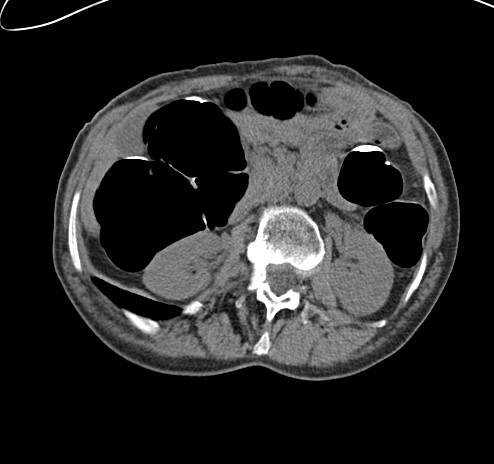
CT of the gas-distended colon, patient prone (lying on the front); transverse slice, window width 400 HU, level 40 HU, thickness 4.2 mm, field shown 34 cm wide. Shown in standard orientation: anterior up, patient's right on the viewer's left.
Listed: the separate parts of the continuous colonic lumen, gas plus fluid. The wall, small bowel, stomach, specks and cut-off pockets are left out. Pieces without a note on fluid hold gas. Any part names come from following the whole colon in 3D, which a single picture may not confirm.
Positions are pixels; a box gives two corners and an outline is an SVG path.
The slice lies about 7 cm above the top of the iliac crests. The open lumen of the colon shows in 5 places.
| Part | Side | Place | Width | Content |
| --- | --- | --- | --- | --- |
| stretch from the transverse colon to the ascending colon | on the patient's right | outline M193 97L214 105L220 111L221 124L229 121L242 152V168L229 167L213 175L244 174L245 186L232 202L223 224H217L209 214V226L199 202L198 216L203 228L156 250L141 268H123L111 258L102 240L103 226L95 210L102 182L116 164L141 160L147 164L145 173L149 178L156 173L153 164L162 163L197 192L196 180L203 174H187L165 160L170 154L168 146L158 156H153L149 148L166 109Z | 5.3 cm | under 5% fluid, tagged (540 HU), fluid at x1=187 y1=97 x2=206 y2=104 |
| transverse colon | on the patient's right | x1=147 y1=113 x2=159 y2=136 | 0.4 cm | gas |
| transverse colon | near the midline | x1=252 y1=83 x2=294 y2=117 | 1.8 cm | gas |
| transverse colon near the splenic flexure | on the patient's left | x1=338 y1=145 x2=401 y2=204 | 3.2 cm | about 5% fluid, contrast-tagged, about 2200 HU, up to 5 mm deep, fluid at x1=354 y1=145 x2=380 y2=152 |
| descending colon | on the patient's left | x1=365 y1=204 x2=426 y2=265 | 3.1 cm | gas |